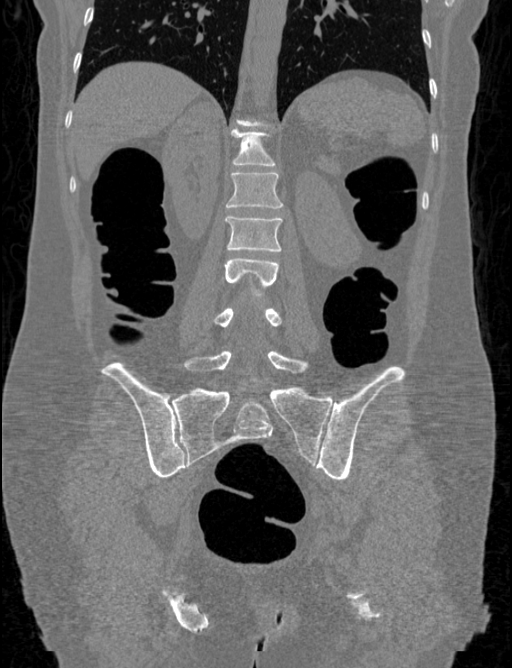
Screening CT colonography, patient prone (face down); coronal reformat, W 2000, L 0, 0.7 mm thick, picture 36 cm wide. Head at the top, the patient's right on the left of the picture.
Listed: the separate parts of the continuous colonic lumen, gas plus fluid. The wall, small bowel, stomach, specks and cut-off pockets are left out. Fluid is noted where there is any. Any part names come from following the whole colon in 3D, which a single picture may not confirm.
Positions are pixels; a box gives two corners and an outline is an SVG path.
The open lumen of the colon shows in 5 places.
Stretch from the hepatic flexure to the cecum-ascending junction, on the patient's right, at x1=92 y1=148 x2=175 y2=317: 4.8 cm wide. Cecum near the ascending colon, on the patient's right, at x1=110 y1=326 x2=139 y2=340: 1.0 cm wide. Rectum near the sigmoid colon, across the midline, at x1=199 y1=445 x2=304 y2=563: 4.3 cm wide. Descending colon, on the patient's left, at x1=323 y1=267 x2=396 y2=367: 3.8 cm wide. Descending colon, on the patient's left, at x1=346 y1=157 x2=416 y2=248: 3.8 cm wide.